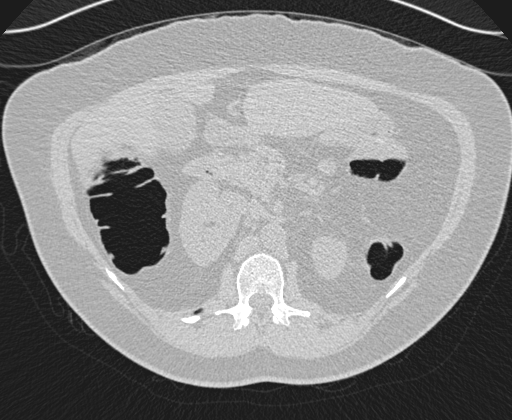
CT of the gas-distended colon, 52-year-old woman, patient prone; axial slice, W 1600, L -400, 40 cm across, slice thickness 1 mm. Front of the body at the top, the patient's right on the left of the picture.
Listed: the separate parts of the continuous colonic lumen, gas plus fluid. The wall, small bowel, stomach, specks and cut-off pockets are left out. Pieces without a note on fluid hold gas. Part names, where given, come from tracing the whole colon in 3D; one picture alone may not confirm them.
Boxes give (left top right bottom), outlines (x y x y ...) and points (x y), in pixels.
Level: about 12 cm above the iliac crests. The open lumen of the colon shows in 3 places.
1. Right colic (hepatic) flexure, on the patient's right: (88 159 168 273); 4.3 cm wide.
2. Transverse colon, on the patient's left: (350 160 403 180); 1.5 cm wide.
3. Splenic flexure, on the patient's left: (367 243 402 279); 1.6 cm wide.